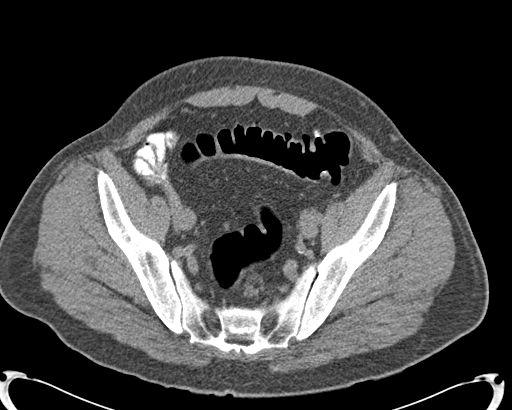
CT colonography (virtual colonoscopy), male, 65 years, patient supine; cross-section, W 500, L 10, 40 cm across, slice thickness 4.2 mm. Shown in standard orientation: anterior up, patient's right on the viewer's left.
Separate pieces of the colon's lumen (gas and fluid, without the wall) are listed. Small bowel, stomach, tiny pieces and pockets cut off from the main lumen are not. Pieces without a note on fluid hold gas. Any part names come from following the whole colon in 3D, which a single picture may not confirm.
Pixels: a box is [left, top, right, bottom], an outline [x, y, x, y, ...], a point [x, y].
Level: about 9 cm below the iliac crests. 4 separate pieces of colon lumen.
1. Sigmoid colon, on the patient's right: [198, 136, 213, 154]; 1.1 cm wide.
2. Sigmoid colon near the rectum, near the midline: outline [269, 220, 274, 223, 277, 229, 274, 241, 269, 244, 272, 246, 271, 248, 250, 255, 247, 261, 239, 265, 230, 280, 221, 279, 213, 259, 216, 243, 224, 237, 233, 235, 239, 235, 245, 241, 245, 230, 252, 226, 257, 228, 263, 236, 268, 237, 267, 221]; 2.5 cm wide.
3. Sigmoid colon, near the midline: [218, 130, 233, 151]; 0.9 cm wide.
4. Sigmoid colon, on the patient's left: outline [239, 126, 245, 141, 250, 128, 260, 130, 258, 137, 261, 140, 266, 132, 271, 134, 273, 142, 280, 137, 284, 144, 284, 156, 292, 143, 300, 146, 302, 156, 306, 153, 304, 135, 307, 137, 308, 152, 314, 154, 318, 149, 317, 138, 325, 146, 327, 135, 342, 134, 348, 145, 347, 162, 337, 164, 337, 180, 333, 179, 327, 167, 315, 177, 301, 174, 281, 162, 239, 152, 235, 133]; 1.8 cm wide; gas-filled; some tagged residue lies along the wall.